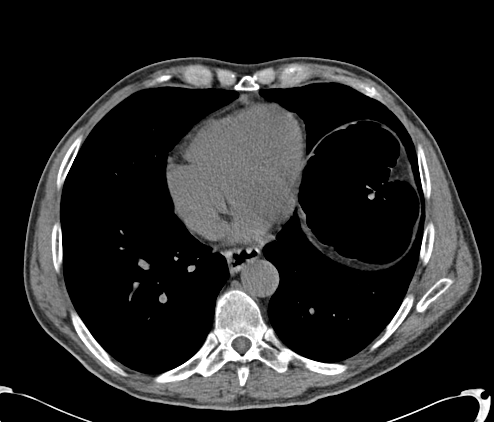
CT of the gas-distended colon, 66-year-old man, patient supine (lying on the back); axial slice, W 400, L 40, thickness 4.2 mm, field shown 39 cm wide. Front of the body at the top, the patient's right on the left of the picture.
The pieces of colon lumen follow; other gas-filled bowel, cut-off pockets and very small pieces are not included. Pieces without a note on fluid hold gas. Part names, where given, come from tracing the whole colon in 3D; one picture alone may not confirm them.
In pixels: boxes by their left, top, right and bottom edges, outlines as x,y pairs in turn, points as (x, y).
Height: about 24 cm above the iliac crests. Colon lumen: one piece.
1. Loop of colon, on the patient's left: (l=300, t=122, r=417, b=261); 4.9 cm wide.